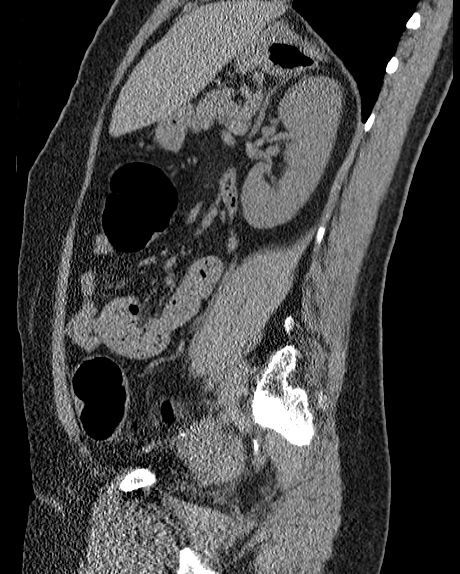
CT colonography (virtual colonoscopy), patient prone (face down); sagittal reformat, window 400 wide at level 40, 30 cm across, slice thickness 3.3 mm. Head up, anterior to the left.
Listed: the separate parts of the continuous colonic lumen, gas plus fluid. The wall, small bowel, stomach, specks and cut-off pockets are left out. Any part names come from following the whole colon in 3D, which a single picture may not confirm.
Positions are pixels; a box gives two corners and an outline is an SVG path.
The plane lies 4 cm left of the midline. 2 separate pieces of colon lumen.
| Part | Place | Width | Content |
| --- | --- | --- | --- |
| sigmoid colon near the descending colon | x1=74 y1=358 x2=124 y2=438 | 2.8 cm | no fluid |
| transverse colon | x1=104 y1=163 x2=175 y2=249 | 3.2 cm | gas only |